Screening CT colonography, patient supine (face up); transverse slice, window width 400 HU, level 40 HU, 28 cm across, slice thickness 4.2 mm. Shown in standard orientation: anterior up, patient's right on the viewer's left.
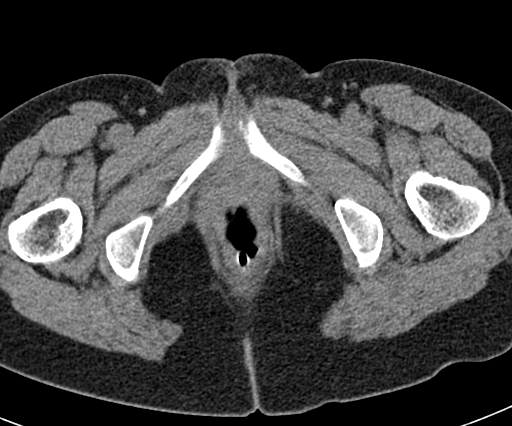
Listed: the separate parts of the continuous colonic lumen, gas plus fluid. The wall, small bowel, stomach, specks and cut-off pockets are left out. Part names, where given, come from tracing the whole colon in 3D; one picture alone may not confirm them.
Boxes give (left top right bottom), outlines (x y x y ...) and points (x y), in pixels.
The slice lies about 16 cm below the top of the iliac crests. The open lumen of the colon shows in one place.
Rectum at (235 228 254 255): 0.5 cm wide, gas-filled, no fluid.